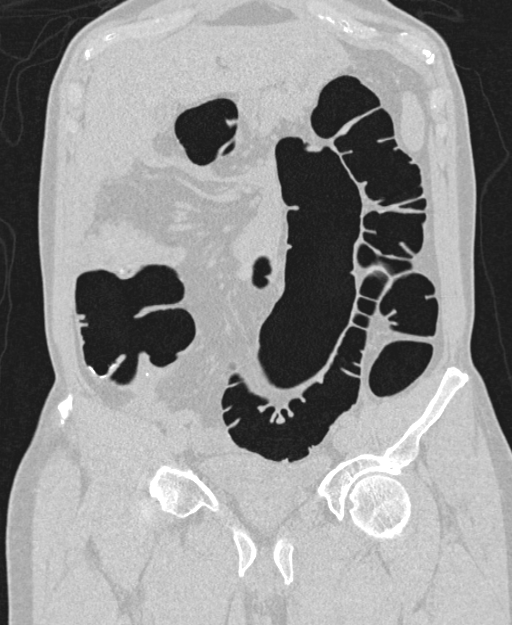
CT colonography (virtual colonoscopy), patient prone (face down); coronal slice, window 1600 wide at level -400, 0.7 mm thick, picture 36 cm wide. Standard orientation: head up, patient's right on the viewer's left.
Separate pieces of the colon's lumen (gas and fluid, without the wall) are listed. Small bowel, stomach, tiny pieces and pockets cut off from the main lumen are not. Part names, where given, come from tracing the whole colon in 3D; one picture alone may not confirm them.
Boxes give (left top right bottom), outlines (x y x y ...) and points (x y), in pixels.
Colon lumen: 15 pieces.
1. Cecum near the ascending colon, on the patient's right: (76 265 194 383); 3.7 cm wide; gas-filled; some tagged residue lies along the wall.
2. Transverse colon, on the patient's right: (175 99 237 164); 3.4 cm wide; filled with gas.
3. Transverse colon, on the patient's left: outline (351 327 365 332 359 362 351 362 359 368 359 374 339 369 359 379 355 402 330 423 318 443 307 446 305 456 291 461 288 457 274 460 233 440 229 429 241 418 227 425 225 422 223 414 232 408 231 404 223 408 227 388 242 383 249 393 266 401 256 409 262 413 272 406 268 421 282 425 286 419 281 410 292 418 294 412 289 403 295 398 305 403 303 393 324 382); 2.6 cm wide; gas only.
4. Transverse colon, near the midline: (253 257 270 287); 1.0 cm wide; gas-filled, no fluid.
5. Sigmoid colon, on the patient's left: outline (285 138 300 139 308 153 319 153 325 147 333 151 355 184 361 204 358 235 352 245 352 269 348 272 353 277 355 293 347 323 325 363 313 375 288 387 272 383 259 359 261 328 286 286 287 252 293 246 288 243 287 214 300 208 297 204 288 205 282 195 276 146); 5.0 cm wide; gas-filled, no fluid.
6. Left colic (splenic) flexure, on the patient's left: outline (341 76 351 76 358 80 374 94 379 105 352 117 332 136 321 137 313 128 311 116 318 105 322 90 328 83); 3.0 cm wide; gas-filled, no fluid.
7. Left colic (splenic) flexure running into the transverse colon, on the patient's left: outline (379 109 389 116 393 134 376 141 394 140 396 145 392 149 401 150 410 158 407 162 417 166 421 188 418 196 386 205 380 204 383 198 368 196 365 190 368 181 358 181 346 164 343 155 353 150 340 152 334 144 354 124); 3.2 cm wide; filled with gas.
8. Transverse colon, on the patient's left: (354 314 367 327); 0.8 cm wide; gas-filled, no fluid.
9. Transverse colon, on the patient's left: outline (362 245 365 245 371 249 377 257 380 256 388 258 389 260 406 261 410 264 410 268 398 272 392 272 388 264 381 260 371 262 364 267 358 260 359 248); 1.2 cm wide; gas only.
10. Transverse colon, on the patient's left: (358 298 374 314); 0.9 cm wide; no fluid.
11. Transverse colon, on the patient's left: (360 277 385 298); 1.4 cm wide; gas-filled, no fluid.
12. Transverse colon, on the patient's left: (363 212 425 257); 2.1 cm wide; gas-filled, no fluid.
13. Sigmoid-descending junction, on the patient's left: (369 342 432 395); 3.0 cm wide; no fluid.
14. Sigmoid colon, on the patient's left: (380 273 437 335); 2.6 cm wide; filled with gas.
15. Transverse colon, on the patient's left: (400 199 425 208); 0.7 cm wide; filled with gas.